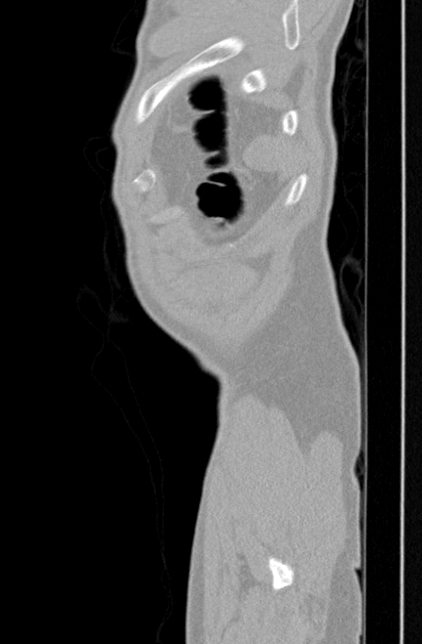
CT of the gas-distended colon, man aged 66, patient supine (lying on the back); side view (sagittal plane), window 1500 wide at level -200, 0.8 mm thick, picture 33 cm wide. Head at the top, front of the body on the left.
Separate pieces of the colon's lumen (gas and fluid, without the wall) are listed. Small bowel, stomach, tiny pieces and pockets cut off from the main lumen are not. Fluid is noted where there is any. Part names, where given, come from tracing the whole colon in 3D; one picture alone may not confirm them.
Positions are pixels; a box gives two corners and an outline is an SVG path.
The plane lies 15 cm left of the midline. 3 separate pieces of colon lumen.
1. Colon: x1=190 y1=79 x2=224 y2=150; 2.2 cm wide.
2. Colon: x1=197 y1=173 x2=240 y2=219; 2.5 cm wide.
3. Colon: x1=208 y1=156 x2=223 y2=164; 0.5 cm wide.